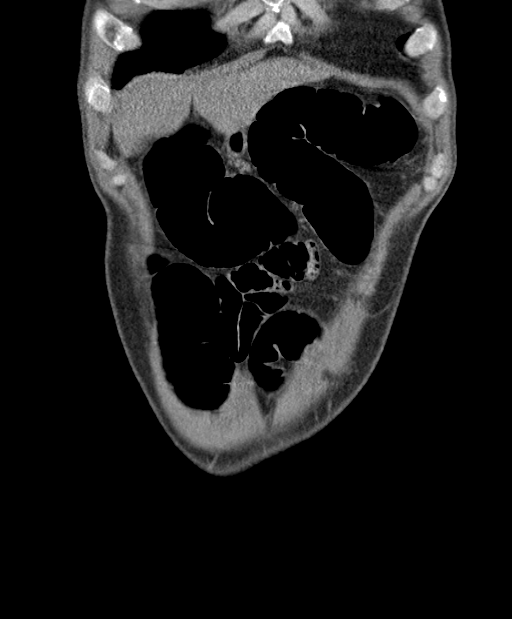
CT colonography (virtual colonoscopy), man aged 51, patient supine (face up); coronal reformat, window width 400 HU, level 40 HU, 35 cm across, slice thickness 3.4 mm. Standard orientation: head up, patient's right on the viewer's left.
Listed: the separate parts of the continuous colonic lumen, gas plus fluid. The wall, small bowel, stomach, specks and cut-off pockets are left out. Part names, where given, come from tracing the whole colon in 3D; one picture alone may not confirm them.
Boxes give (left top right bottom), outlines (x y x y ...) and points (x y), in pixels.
The open lumen of the colon shows in 4 places.
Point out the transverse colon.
Transverse colon running into the right colic (hepatic) flexure, on the patient's right, outline (188 132 200 133 201 141 196 146 212 149 222 168 220 178 206 191 204 215 209 225 216 225 211 215 214 191 226 179 236 187 236 177 246 176 262 184 291 218 292 226 282 240 274 241 270 236 266 248 231 266 203 264 176 246 162 226 146 163 161 142), 4.4 cm wide, gas only; on the patient's left, outline (295 88 311 89 315 96 323 90 352 97 359 103 362 116 370 107 379 109 396 103 411 119 414 136 408 149 393 159 388 154 386 159 373 163 347 160 338 156 335 149 327 151 321 143 308 138 308 129 300 120 296 124 302 135 289 136 291 141 304 141 329 157 365 187 371 234 357 260 347 261 333 252 308 219 304 210 307 202 282 193 278 182 265 178 253 161 249 134 259 121 258 114 279 94), 4.2 cm wide, no fluid.
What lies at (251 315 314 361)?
Sigmoid colon, 2.3 cm wide, gas only.
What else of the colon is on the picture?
Ascending colon near the cecum, on the patient's right, (155 265 231 403), 3.9 cm wide, gas only.